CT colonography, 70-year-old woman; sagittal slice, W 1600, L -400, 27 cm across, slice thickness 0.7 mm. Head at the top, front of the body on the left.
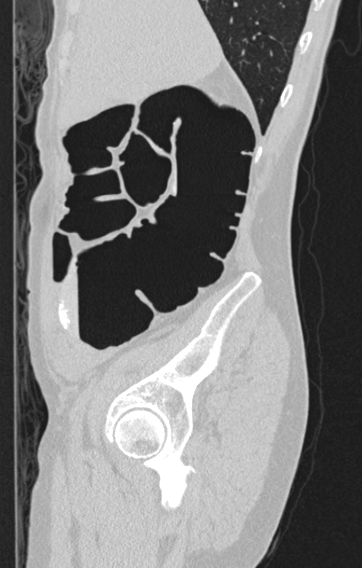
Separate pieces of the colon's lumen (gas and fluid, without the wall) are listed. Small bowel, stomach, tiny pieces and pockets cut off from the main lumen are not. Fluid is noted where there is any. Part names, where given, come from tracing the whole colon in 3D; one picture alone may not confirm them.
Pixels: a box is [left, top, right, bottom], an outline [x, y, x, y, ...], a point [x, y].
Position: prone (face down), as the fluid layers on the front side.
The plane lies 7 cm right of the midline. The open lumen of the colon shows in 3 places.
| Part | Place | Width | Content |
| --- | --- | --- | --- |
| stretch from the hepatic flexure to the cecum | outline [182, 85, 219, 108, 241, 112, 253, 131, 252, 151, 239, 152, 249, 155, 250, 163, 246, 191, 234, 190, 245, 196, 241, 211, 233, 213, 237, 225, 228, 226, 235, 236, 223, 258, 208, 253, 222, 271, 187, 302, 162, 312, 136, 288, 134, 294, 152, 313, 147, 328, 97, 348, 62, 328, 54, 312, 58, 296, 78, 255, 120, 234, 130, 238, 144, 219, 156, 224, 156, 210, 177, 195, 181, 117, 171, 123, 169, 152, 138, 125, 147, 98] | 5.8 cm | fluid fills about 5%, near 140 HU, up to 19 mm deep, fluid at [54, 260, 79, 337] |
| transverse colon | outline [124, 105, 133, 106, 133, 112, 117, 145, 105, 147, 111, 156, 110, 164, 89, 167, 81, 174, 93, 176, 113, 170, 120, 191, 92, 199, 126, 199, 135, 212, 118, 229, 84, 239, 76, 231, 59, 226, 70, 211, 65, 205, 66, 193, 77, 175, 72, 171, 63, 138, 76, 124] | 3.0 cm | gas |
| transverse colon near the hepatic flexure | outline [132, 133, 141, 136, 157, 155, 168, 158, 170, 162, 165, 189, 154, 202, 147, 202, 144, 205, 135, 202, 128, 193, 120, 169, 125, 161, 120, 160, 119, 155, 126, 149] | 3.3 cm | gas |